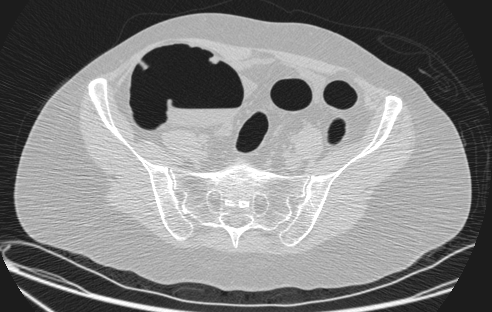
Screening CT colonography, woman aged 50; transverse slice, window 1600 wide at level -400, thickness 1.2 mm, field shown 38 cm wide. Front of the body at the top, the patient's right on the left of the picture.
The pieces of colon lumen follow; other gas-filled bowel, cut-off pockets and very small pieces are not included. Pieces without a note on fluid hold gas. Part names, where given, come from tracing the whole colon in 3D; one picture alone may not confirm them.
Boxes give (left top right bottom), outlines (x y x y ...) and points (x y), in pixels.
Patient supine: fluid settles along the posterior wall.
Level: about 5 cm below the top of the iliac crests. The open lumen of the colon shows in 5 places.
1. Cecum near the ascending colon, on the patient's right: (130 44 242 135); 5.0 cm wide; about 15% fluid, untagged (30 HU), up to 23 mm deep, fluid at (175 107 235 135).
2. Sigmoid colon, near the midline: outline (259 112 265 116 267 121 266 131 256 147 248 151 239 150 236 146 241 129 253 115); 1.8 cm wide.
3. Sigmoid colon, on the patient's left: (271 79 311 110); 2.5 cm wide.
4. Junction of the sigmoid and descending colon, on the patient's left: (324 81 356 108); 2.0 cm wide.
5. Junction of the sigmoid and descending colon, on the patient's left: (328 119 344 143); 1.1 cm wide.
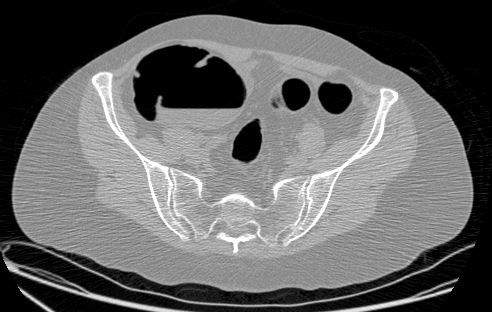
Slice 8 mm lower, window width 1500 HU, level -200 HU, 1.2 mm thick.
4 separate pieces of colon lumen.
1. Cecum, on the patient's right: (134 45 244 130); 5.0 cm wide; about 20% fluid, untagged (20 HU), up to 19 mm deep, fluid at (163 107 239 130).
2. Sigmoid colon, near the midline: (233 119 261 160); 2.0 cm wide.
3. Sigmoid colon, on the patient's left: (282 79 309 109); 2.0 cm wide.
4. Sigmoid colon near the descending colon, on the patient's left: (319 83 351 113); 2.3 cm wide.
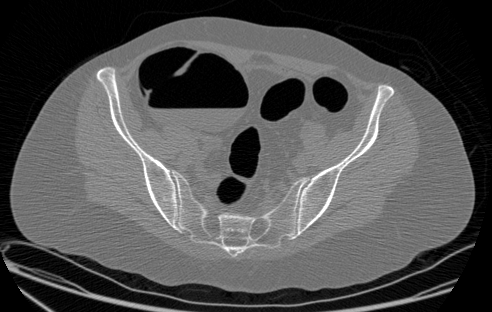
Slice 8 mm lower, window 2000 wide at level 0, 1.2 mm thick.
The open lumen of the colon shows in 5 places.
1. Cecum, on the patient's right: (139 47 247 131); 5.5 cm wide; 25% of it is fluid, untagged (30 HU), up to 20 mm deep, fluid at (149 106 244 131).
2. Upper rectum or lowest sigmoid colon, near the midline: (217 177 244 203); 1.7 cm wide.
3. Sigmoid colon, near the midline: (229 127 259 176); 2.1 cm wide.
4. Sigmoid colon, on the patient's left: (261 79 304 120); 2.3 cm wide.
5. Sigmoid colon, on the patient's left: (313 77 347 111); 2.2 cm wide.